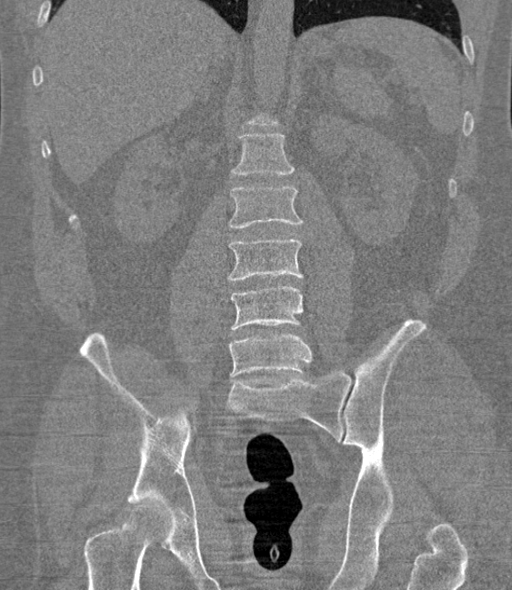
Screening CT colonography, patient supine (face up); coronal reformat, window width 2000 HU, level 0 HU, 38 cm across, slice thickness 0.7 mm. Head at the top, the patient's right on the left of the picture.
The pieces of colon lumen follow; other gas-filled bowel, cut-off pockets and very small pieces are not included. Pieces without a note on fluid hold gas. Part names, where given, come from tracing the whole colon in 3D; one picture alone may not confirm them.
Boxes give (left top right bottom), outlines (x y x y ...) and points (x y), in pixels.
One piece of colon lumen.
1. Rectum, near the midline: outline (264 435 279 440 287 451 292 473 284 480 292 484 301 505 287 530 288 559 276 569 274 566 268 569 260 563 265 559 258 560 255 556 254 540 258 531 244 509 249 495 266 491 271 485 268 480 254 479 247 462 249 442); 3.2 cm wide; gas-filled; some tagged residue lies along the wall.